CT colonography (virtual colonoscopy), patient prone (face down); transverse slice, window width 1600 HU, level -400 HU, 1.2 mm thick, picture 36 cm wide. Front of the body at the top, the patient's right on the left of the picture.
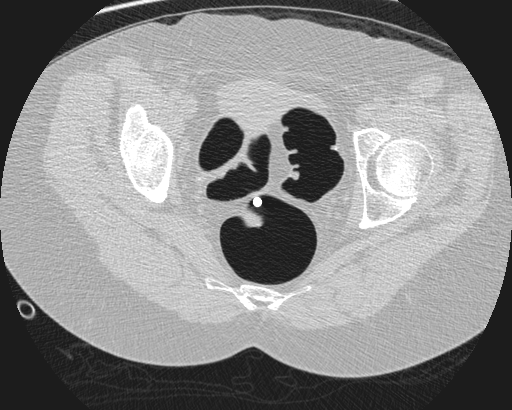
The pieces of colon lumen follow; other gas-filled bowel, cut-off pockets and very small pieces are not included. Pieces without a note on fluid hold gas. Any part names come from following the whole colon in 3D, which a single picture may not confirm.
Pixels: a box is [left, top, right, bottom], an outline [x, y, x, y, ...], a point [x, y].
The slice lies about 12 cm below the iliac crests. 2 separate pieces of colon lumen.
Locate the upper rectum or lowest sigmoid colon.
Near the midline, [220, 196, 316, 283], 4.2 cm wide, gas-filled; some tagged residue lies along the wall.
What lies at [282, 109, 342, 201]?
Sigmoid colon, 3.0 cm wide.
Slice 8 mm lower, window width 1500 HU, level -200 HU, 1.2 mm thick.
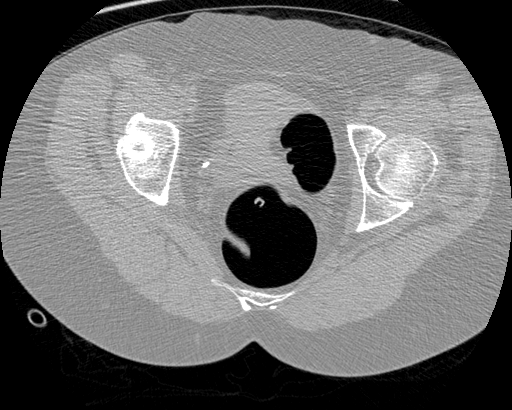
The open lumen of the colon shows in 2 places.
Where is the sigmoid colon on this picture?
On the patient's left, [281, 114, 334, 191], 3.0 cm wide.
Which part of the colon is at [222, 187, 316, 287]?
Rectum near the sigmoid colon, 4.6 cm wide.
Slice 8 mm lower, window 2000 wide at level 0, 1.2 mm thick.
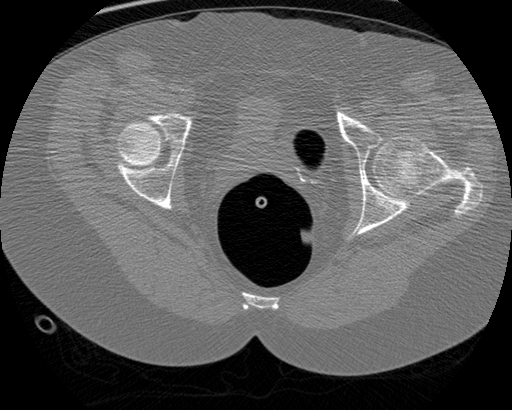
The open lumen of the colon shows in 2 places.
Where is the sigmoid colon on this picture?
On the patient's left, [295, 130, 324, 166], 1.8 cm wide.
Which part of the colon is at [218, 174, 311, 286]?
Rectum, 5.8 cm wide.